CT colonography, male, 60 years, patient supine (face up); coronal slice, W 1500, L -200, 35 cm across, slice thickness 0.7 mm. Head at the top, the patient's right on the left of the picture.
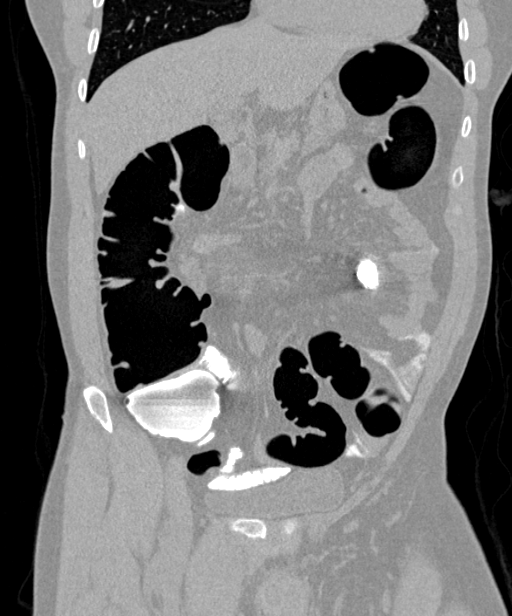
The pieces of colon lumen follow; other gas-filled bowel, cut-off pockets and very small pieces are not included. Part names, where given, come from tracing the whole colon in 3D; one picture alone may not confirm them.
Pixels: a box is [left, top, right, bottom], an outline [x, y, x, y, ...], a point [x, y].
9 separate pieces of colon lumen.
Ascending colon near the right colic (hepatic) flexure, on the patient's right, at outline [158, 143, 166, 143, 173, 158, 175, 176, 167, 186, 177, 202, 169, 204, 171, 219, 152, 217, 168, 227, 171, 238, 168, 250, 154, 251, 165, 259, 149, 258, 147, 264, 166, 269, 154, 281, 158, 290, 173, 278, 180, 283, 173, 297, 183, 287, 198, 301, 209, 296, 209, 305, 189, 322, 192, 328, 202, 323, 206, 339, 197, 342, 199, 353, 189, 363, 121, 391, 114, 371, 130, 364, 112, 363, 102, 289, 135, 279, 102, 277, 98, 255, 108, 252, 98, 241, 119, 243, 103, 232, 104, 218, 116, 216, 105, 209, 109, 192, 139, 153, 152, 162, 146, 149]: 5.5 cm wide, gas-filled; some tagged residue lies along the wall. Cecum near the ascending colon, on the patient's right, at [125, 370, 219, 441]: 4.0 cm wide, fluid-filled, almost no gas, tagged (530 HU). Right colic (hepatic) flexure, on the patient's right, at [172, 125, 228, 210]: 3.1 cm wide, gas-filled, no fluid. Sigmoid colon, on the patient's left, at outline [286, 348, 298, 351, 305, 358, 307, 363, 298, 371, 309, 374, 316, 382, 316, 394, 307, 403, 329, 405, 345, 427, 343, 450, 328, 463, 293, 464, 270, 455, 267, 450, 271, 440, 280, 436, 287, 436, 294, 447, 298, 436, 303, 439, 309, 433, 319, 437, 327, 435, 317, 426, 298, 425, 297, 416, 288, 418, 289, 409, 286, 405, 282, 407, 281, 399, 275, 395, 274, 377, 282, 366, 280, 358]: 2.3 cm wide, no fluid. Sigmoid colon, on the patient's left, at outline [325, 333, 339, 335, 338, 346, 343, 348, 349, 345, 353, 348, 358, 355, 359, 366, 368, 372, 366, 387, 357, 397, 347, 398, 340, 395, 331, 383, 333, 377, 322, 376, 314, 369, 309, 343, 313, 337]: 2.3 cm wide, filled with gas. Splenic flexure running into the transverse colon, on the patient's left, at [340, 43, 428, 115]: 3.9 cm wide, no fluid. Sigmoid colon, on the patient's left, at [356, 402, 399, 436]: 1.8 cm wide, no fluid. Transverse colon, on the patient's left, at [357, 260, 377, 288]: 1.3 cm wide, fluid-filled, almost no gas, tagged (2240 HU). Transverse colon, on the patient's left, at [369, 107, 435, 189]: 3.0 cm wide, gas-filled, no fluid.